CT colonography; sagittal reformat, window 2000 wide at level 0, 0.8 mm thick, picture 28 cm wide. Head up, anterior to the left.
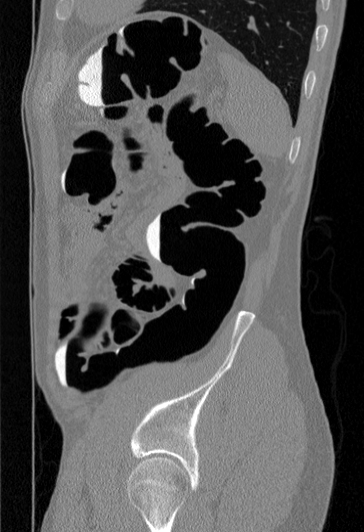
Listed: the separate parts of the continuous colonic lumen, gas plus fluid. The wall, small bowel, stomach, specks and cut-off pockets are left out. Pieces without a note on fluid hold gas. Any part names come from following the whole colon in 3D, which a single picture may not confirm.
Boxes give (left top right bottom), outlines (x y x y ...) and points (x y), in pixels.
The fluid lies against the front wall of the bowel, so the patient is prone.
The plane lies 9 cm left of the midline. The open lumen of the colon shows in 7 places.
1. Loop of colon: outline (187 98 191 114 204 108 205 127 221 127 227 136 222 145 239 140 252 154 244 162 257 161 261 169 253 180 261 182 264 195 254 215 236 208 242 218 236 225 196 220 179 227 184 233 218 228 241 243 244 266 237 292 197 350 125 366 108 383 86 391 65 386 55 364 60 347 77 340 76 355 85 360 81 372 94 355 117 356 148 322 177 305 185 311 186 293 207 274 203 267 183 274 158 261 146 239 159 213 190 208 187 197 196 192 221 197 220 189 236 183 224 179 201 186 185 171 167 122 172 108); 3.6 cm wide; about 5% fluid, tagged (960 HU), up to 13 mm deep, fluid at (146 213 162 261) and (55 345 68 386).
2. Loop of colon: (66 131 115 204); 3.1 cm wide; gas, with bright residue at its wall.
3. Loop of colon: outline (168 17 181 18 185 37 189 33 188 21 200 30 199 59 193 68 184 70 173 55 167 60 179 71 174 87 154 97 146 84 143 97 123 72 119 79 131 98 103 106 88 104 80 98 78 73 88 57 102 45 109 45 112 34 115 52 123 56 126 51 133 57 135 51 127 43 124 30 143 20 161 24); 3.3 cm wide; about 15% fluid, tagged (850 HU), up to 23 mm deep, fluid at (78 45 106 106).
4. Loop of colon: outline (93 311 98 311 102 313 100 323 96 328 95 333 88 337 84 337 81 335 84 326 84 320); 1.2 cm wide.
5. Loop of colon: (100 106 126 119); 0.9 cm wide; a trace of fluid.
6. Loop of colon: (125 138 138 148); 0.7 cm wide.
7. Loop of colon: (130 154 141 169); 0.7 cm wide.